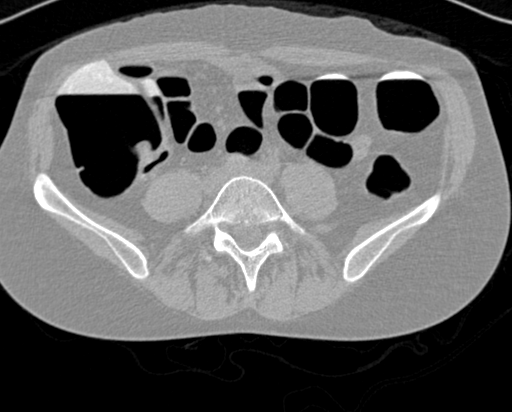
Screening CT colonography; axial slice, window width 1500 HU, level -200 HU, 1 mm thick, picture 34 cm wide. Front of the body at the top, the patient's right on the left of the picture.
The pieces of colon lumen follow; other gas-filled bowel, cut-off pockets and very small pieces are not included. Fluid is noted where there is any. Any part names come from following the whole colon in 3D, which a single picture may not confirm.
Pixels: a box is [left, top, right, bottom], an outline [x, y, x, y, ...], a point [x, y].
The fluid lies against the front wall of the bowel, so the patient is prone (face down).
Level: about 1 cm below the top of the iliac crests. The open lumen of the colon shows in 4 places.
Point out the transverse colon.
On the patient's left, [311, 74, 357, 135], 3.0 cm wide, 5% of it is fluid, contrast-tagged, about 700 HU, up to 5 mm deep, fluid at [319, 74, 345, 80]; on the patient's left, [377, 72, 438, 131], 3.6 cm wide, fluid fills about 10%, contrast-tagged, about 830 HU, up to 7 mm deep, fluid at [382, 72, 422, 81].
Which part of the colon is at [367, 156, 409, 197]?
Junction of the sigmoid and descending colon, 2.0 cm wide.
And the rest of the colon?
Ascending colon near the cecum, on the patient's right, [56, 61, 162, 196], 5.4 cm wide, about 25% fluid, tagged (320 HU), up to 24 mm deep, fluid at [56, 61, 159, 97].